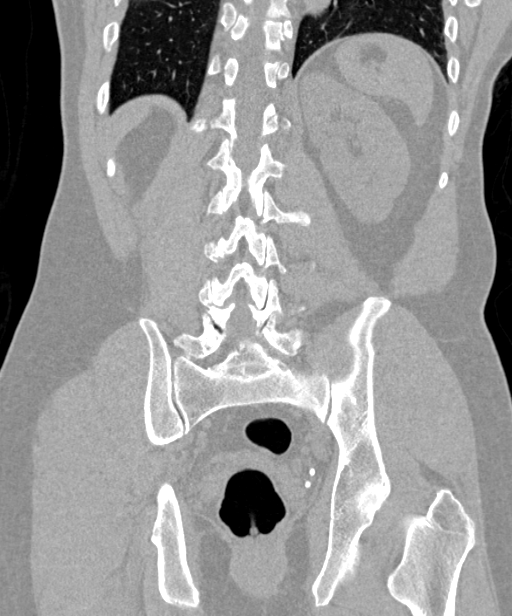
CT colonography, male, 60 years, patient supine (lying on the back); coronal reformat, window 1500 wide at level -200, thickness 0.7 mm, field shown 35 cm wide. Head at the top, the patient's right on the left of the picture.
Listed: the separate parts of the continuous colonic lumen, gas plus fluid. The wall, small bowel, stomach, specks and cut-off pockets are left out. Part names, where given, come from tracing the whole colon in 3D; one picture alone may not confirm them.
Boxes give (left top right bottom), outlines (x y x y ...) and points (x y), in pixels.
Colon lumen: 2 pieces.
| Part | Side | Place | Width | Content |
| --- | --- | --- | --- | --- |
| rectum | near the midline | (220 471 284 535) | 3.0 cm | gas-filled, no fluid |
| rectosigmoid region | near the midline | (246 419 290 452) | 2.0 cm | no fluid |